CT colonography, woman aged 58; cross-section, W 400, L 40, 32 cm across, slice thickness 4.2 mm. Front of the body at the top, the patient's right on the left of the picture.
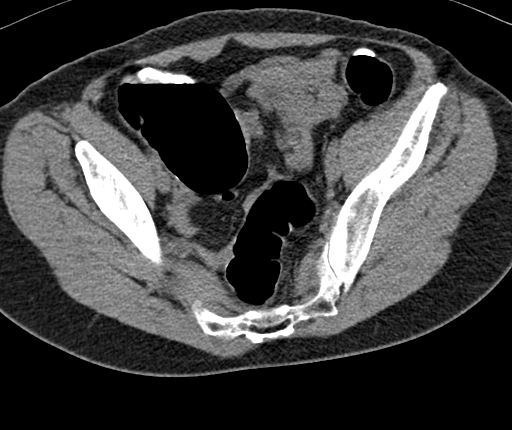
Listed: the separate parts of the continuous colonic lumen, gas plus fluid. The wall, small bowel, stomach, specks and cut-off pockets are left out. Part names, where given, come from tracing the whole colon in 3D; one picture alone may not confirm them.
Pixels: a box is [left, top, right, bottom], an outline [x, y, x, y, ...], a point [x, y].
Position: prone (face down), as the fluid layers on the front side.
Level: about 8 cm below the top of the iliac crests. 3 separate pieces of colon lumen.
1. Cecum, on the patient's right: outline [145, 68, 188, 77, 225, 102, 237, 124, 246, 156, 243, 173, 234, 183, 214, 190, 198, 190, 188, 185, 143, 133, 147, 121, 141, 112, 134, 112, 137, 126, 126, 118, 120, 93, 123, 82]; 5.2 cm wide; about 10% fluid, tagged (510 HU), up to 12 mm deep, fluid at [123, 68, 200, 86].
2. Sigmoid colon, near the midline: outline [285, 183, 302, 188, 310, 213, 298, 224, 286, 219, 284, 233, 272, 227, 266, 229, 279, 240, 277, 256, 265, 256, 270, 264, 278, 264, 278, 270, 270, 293, 261, 300, 250, 300, 228, 278, 228, 267, 237, 256, 235, 247, 257, 202, 275, 186]; 2.6 cm wide; filled with gas.
3. Sigmoid colon, on the patient's left: [347, 50, 390, 103]; 2.0 cm wide; fluid fills about 5%, tagged (840 HU), up to 5 mm deep, fluid at [354, 50, 372, 57].
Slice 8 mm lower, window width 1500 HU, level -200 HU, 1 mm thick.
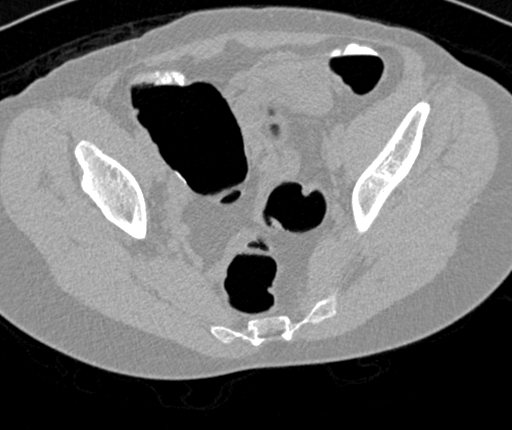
The open lumen of the colon shows in 4 places.
1. Cecum, on the patient's right: [132, 71, 246, 194]; 5.1 cm wide; 10% of it is fluid, contrast-tagged, about 310 HU, up to 11 mm deep, fluid at [132, 71, 187, 88].
2. Sigmoid colon, near the midline: [225, 255, 275, 312]; 2.6 cm wide; gas only.
3. Sigmoid colon, near the midline: [264, 183, 324, 230]; 2.2 cm wide; gas only.
4. Sigmoid colon, on the patient's left: [330, 45, 382, 93]; 2.6 cm wide; fluid fills about 20%, tagged (880 HU), up to 9 mm deep, fluid at [331, 45, 377, 58].
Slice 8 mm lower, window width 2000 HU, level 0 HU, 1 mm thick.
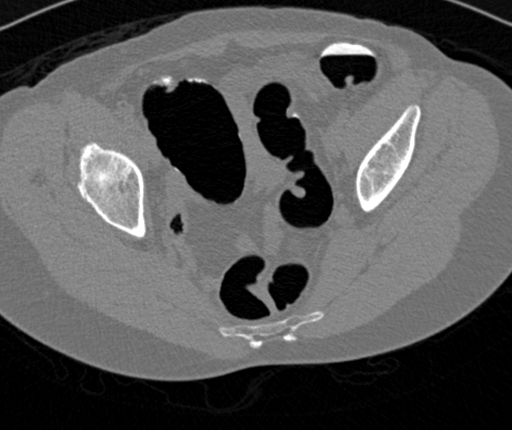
5 separate pieces of colon lumen.
1. Cecum, on the patient's right: outline [163, 76, 169, 78, 165, 93, 173, 92, 180, 82, 186, 81, 209, 85, 222, 97, 237, 129, 245, 170, 241, 191, 232, 201, 217, 202, 195, 190, 158, 146, 144, 114, 143, 101, 146, 92, 156, 87, 153, 82]; 4.9 cm wide; under 5% fluid, tagged bright, near 390 HU, up to 8 mm deep, fluid at [153, 76, 169, 87].
2. Sigmoid colon near the rectum, near the midline: outline [246, 257, 258, 257, 263, 262, 262, 268, 254, 277, 255, 280, 244, 286, 268, 311, 267, 315, 257, 318, 246, 318, 233, 314, 220, 295, 225, 274, 233, 265]; 1.7 cm wide; no fluid.
3. Sigmoid colon, near the midline: outline [273, 83, 286, 89, 289, 102, 284, 114, 288, 119, 298, 120, 304, 131, 303, 149, 311, 153, 313, 164, 330, 188, 331, 209, 318, 225, 296, 226, 284, 217, 280, 208, 286, 191, 298, 199, 306, 195, 305, 188, 297, 184, 305, 171, 291, 170, 288, 164, 294, 156, 274, 155, 261, 140, 257, 126, 261, 118, 255, 114, 254, 104, 258, 93]; 2.4 cm wide; gas only.
4. Upper rectum or lowest sigmoid colon, near the midline: [269, 265, 307, 309]; 1.9 cm wide; gas only.
5. Sigmoid colon, on the patient's left: [321, 43, 375, 87]; 2.1 cm wide; about 30% fluid, contrast-tagged, about 930 HU, up to 9 mm deep, fluid at [322, 43, 373, 57].